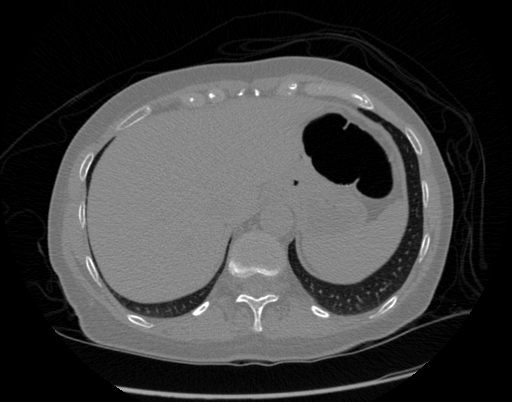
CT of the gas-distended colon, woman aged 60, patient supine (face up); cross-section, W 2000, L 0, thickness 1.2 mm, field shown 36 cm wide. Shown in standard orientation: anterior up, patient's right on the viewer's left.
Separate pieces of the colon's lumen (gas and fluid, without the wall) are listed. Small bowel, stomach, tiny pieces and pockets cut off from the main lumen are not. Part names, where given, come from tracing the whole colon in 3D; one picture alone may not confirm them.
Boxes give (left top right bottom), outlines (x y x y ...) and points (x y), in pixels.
Height: about 16 cm above the top of the iliac crests. Colon lumen: one piece.
1. Left colic (splenic) flexure running into the transverse colon, on the patient's left: outline (328 114 340 115 346 121 341 127 343 130 352 124 382 149 391 176 386 194 369 196 358 189 358 176 351 182 337 183 315 168 305 149 304 130); 3.7 cm wide; no fluid.